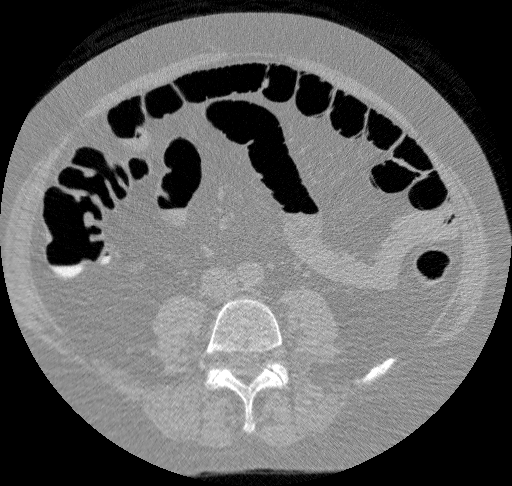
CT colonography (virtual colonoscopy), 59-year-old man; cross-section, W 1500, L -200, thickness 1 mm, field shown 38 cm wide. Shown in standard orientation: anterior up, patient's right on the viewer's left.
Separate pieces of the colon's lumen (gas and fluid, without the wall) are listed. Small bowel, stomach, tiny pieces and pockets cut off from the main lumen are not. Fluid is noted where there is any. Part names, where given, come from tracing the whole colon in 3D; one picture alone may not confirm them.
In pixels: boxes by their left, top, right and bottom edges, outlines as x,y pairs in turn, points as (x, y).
Patient supine: fluid settles along the back wall.
Level: at the top of the iliac crests. Colon lumen: 5 pieces.
1. Colon, on the patient's right: outline (50,188,70,195,77,203,82,197,88,197,100,214,100,218,94,217,93,212,87,209,82,214,83,226,87,230,92,226,100,230,90,233,88,241,101,241,102,246,95,259,83,256,80,270,71,276,60,275,48,259,47,246,54,237,43,215,45,193); 2.7 cm wide; about 10% fluid, tagged (420 HU), up to 13 mm deep, fluid at (l=52, t=260, r=83, b=276).
2. Colon, on the patient's right: outline (83,148,91,149,102,155,104,166,113,173,117,184,124,191,125,194,119,198,109,179,103,177,113,207,105,205,101,197,95,192,90,193,86,189,69,187,60,182,59,176,67,168,80,171,84,178,92,178,99,172,93,166,73,162,77,152); 1.3 cm wide.
3. Colon, on the patient's right: (l=116, t=166, r=127, b=184); 0.5 cm wide.
4. Colon, on the patient's right: (l=129, t=158, r=147, b=178); 1.2 cm wide.
5. Colon, on the patient's left: (l=417, t=251, r=447, b=278); 1.8 cm wide.